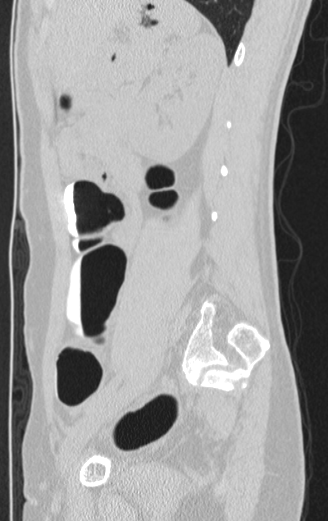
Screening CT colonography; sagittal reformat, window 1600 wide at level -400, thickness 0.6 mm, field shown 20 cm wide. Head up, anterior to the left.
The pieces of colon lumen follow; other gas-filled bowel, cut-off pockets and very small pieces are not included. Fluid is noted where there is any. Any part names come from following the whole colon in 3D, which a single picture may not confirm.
In pixels: boxes by their left, top, right and bottom edges, outlines as x,y pairs in turn, points as (x, y).
The fluid lies against the anterior wall of the bowel, so the patient is prone (face down).
The plane lies 4 cm left of the midline. Colon lumen: 6 pieces.
1. Sigmoid colon: (l=57, t=348, r=101, b=405); 2.7 cm wide.
2. Transverse colon: outline (77,182,93,183,102,193,116,197,123,210,120,219,111,219,93,231,80,232,79,240,82,242,95,239,99,241,78,250,73,245,64,203,65,189,69,184); 2.6 cm wide; 25% of it is fluid, tagged (1390 HU), fluid at (l=64, t=183, r=81, b=250).
3. Sigmoid colon: (l=66, t=244, r=125, b=334); 3.1 cm wide; fluid fills about 25%, tagged bright, near 440 HU, up to 11 mm deep, fluid at (l=66, t=256, r=83, b=333).
4. Sigmoid colon: outline (160,396,171,397,175,402,175,418,166,432,134,448,126,450,118,446,115,430,123,417,127,413,140,410); 2.1 cm wide.
5. Descending colon: (l=146, t=166, r=173, b=188); 1.3 cm wide.
6. Descending colon: (l=150, t=191, r=176, b=208); 1.0 cm wide.